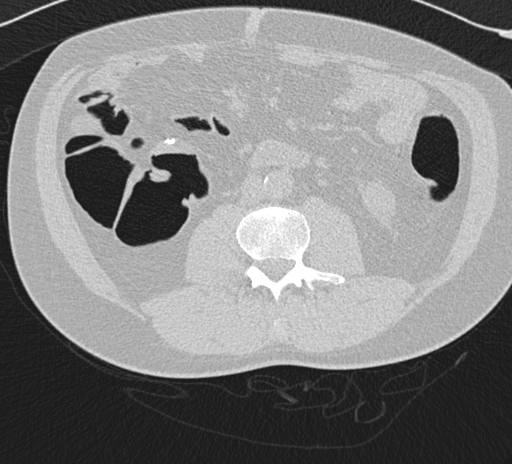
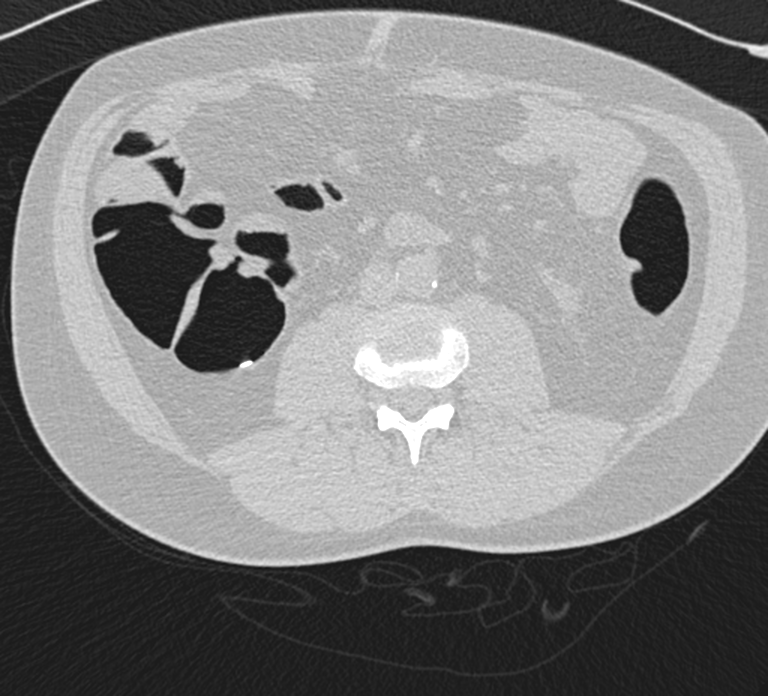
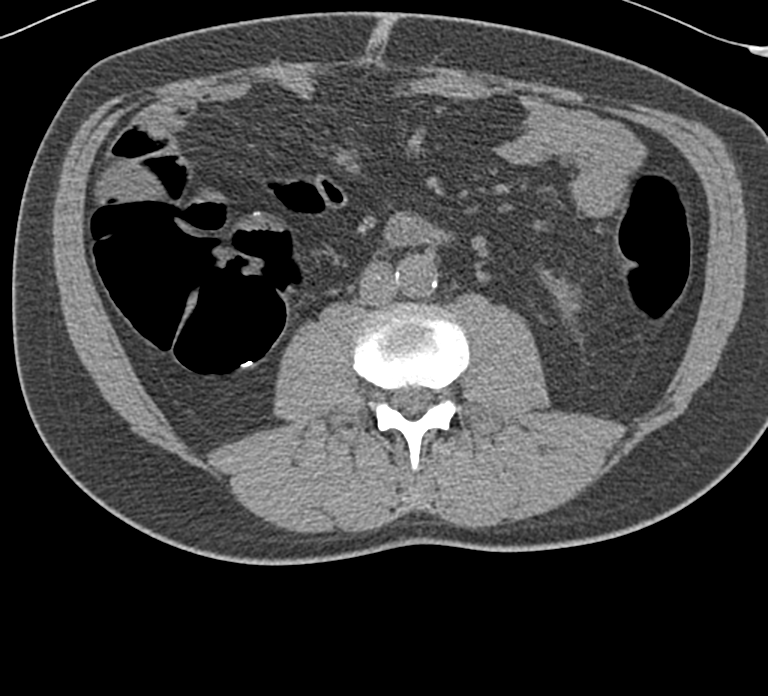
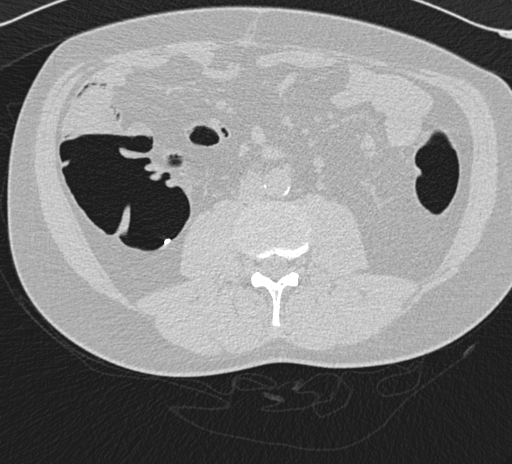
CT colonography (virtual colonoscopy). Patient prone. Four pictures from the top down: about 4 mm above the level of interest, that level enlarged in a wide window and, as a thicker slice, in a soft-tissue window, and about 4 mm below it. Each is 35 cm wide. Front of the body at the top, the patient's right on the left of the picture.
Level: about 5 cm above the top of the iliac crests.
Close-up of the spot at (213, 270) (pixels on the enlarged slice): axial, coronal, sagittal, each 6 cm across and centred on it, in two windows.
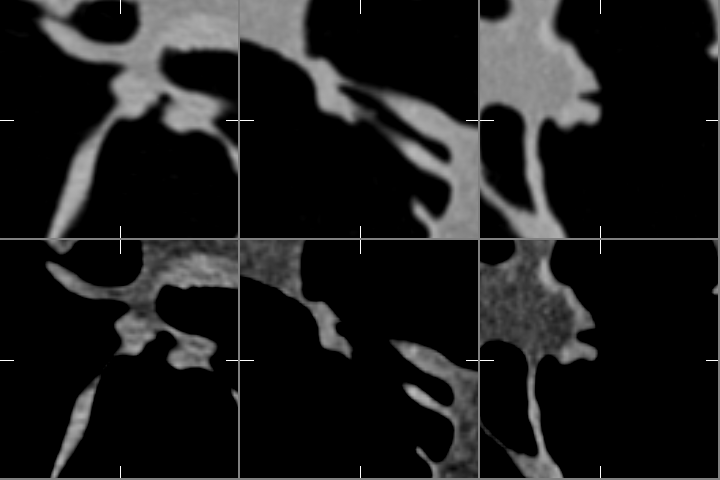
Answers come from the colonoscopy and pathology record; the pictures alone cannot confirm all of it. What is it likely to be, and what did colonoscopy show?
No polyp was recorded on CT colonography or optical colonoscopy, so a look-alike is likely.